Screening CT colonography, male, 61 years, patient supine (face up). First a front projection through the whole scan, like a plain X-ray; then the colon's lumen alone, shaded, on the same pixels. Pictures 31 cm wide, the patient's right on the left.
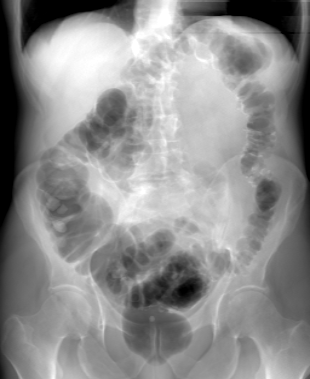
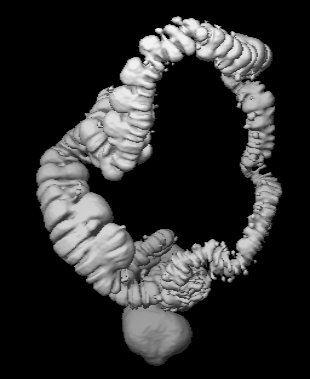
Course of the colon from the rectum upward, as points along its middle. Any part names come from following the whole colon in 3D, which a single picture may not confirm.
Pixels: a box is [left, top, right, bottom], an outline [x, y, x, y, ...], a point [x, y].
Rectum: [163, 355], [160, 326], [157, 296], [176, 293].
Rectosigmoid region: [176, 293], [182, 264], [147, 264].
Sigmoid colon: [147, 264], [131, 263], [161, 240], [143, 248], [115, 271], [116, 290], [146, 298], [165, 279], [192, 268], [194, 293], [184, 297], [177, 283], [193, 258], [225, 263], [249, 246], [264, 215], [267, 196].
Junction of the sigmoid and descending colon: [267, 196], [264, 185], [249, 160], [255, 151].
Descending colon: [255, 151], [261, 118], [246, 89], [231, 73].
Left colic (splenic) flexure: [231, 73], [251, 60], [239, 58], [225, 53].
Transverse colon: [225, 53], [200, 34], [168, 47], [144, 75], [140, 110], [130, 140], [113, 158], [104, 128].
Right colic (hepatic) flexure: [104, 128], [115, 109], [102, 126].
Ascending colon: [102, 126], [72, 148], [62, 182], [65, 204].
Cecum-ascending junction: [65, 204], [79, 232].
Cecum: [79, 232], [105, 253], [114, 252].
Length along the centre, lowest rectum to cecum: 168 cm. Gas 1,220 mL, fluid 30 mL. Most fluid lies in the ascending colon (20 mL). The lumen is widest in the rectum (4.3 cm). Above the iliac crests, the splenic flexure rises 10 cm and the hepatic flexure 4 cm.